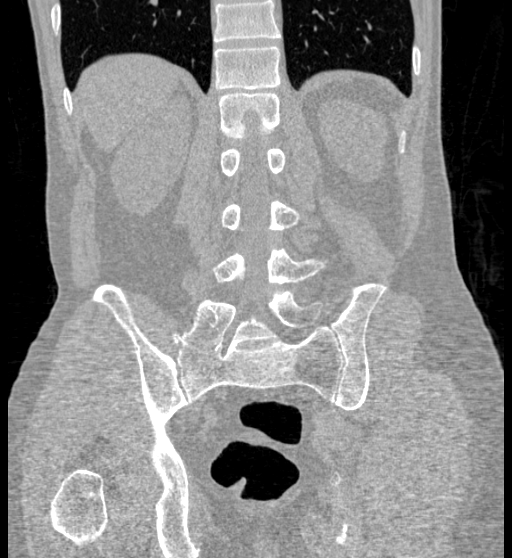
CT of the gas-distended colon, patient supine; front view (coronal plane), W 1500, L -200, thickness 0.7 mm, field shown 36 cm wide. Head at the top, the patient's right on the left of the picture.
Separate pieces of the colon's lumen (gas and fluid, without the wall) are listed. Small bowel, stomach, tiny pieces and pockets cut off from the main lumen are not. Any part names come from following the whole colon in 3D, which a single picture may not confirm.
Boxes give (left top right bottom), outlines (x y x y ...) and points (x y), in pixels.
The open lumen of the colon shows in 2 places.
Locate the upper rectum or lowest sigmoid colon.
Near the midline, (240 402 300 443), 2.4 cm wide, gas only.
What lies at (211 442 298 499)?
Rectum, 3.1 cm wide, gas-filled, no fluid.